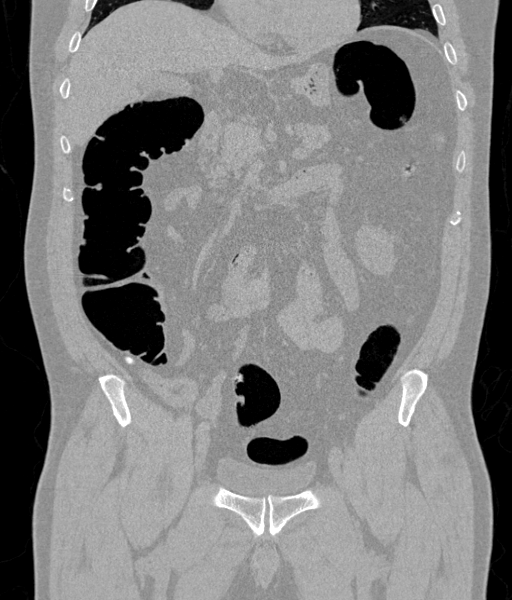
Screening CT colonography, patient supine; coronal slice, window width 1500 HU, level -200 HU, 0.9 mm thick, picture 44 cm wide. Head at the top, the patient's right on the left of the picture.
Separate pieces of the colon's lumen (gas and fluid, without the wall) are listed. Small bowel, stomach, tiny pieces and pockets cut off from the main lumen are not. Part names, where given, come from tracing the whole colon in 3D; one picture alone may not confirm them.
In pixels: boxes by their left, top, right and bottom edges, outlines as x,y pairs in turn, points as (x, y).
The open lumen of the colon shows in 6 places.
1. Ascending colon near the cecum, on the patient's right: outline (180,97,200,106,199,127,178,150,167,153,160,146,156,158,142,150,138,154,147,159,146,167,128,169,141,174,141,183,128,190,141,189,139,196,150,204,148,219,137,224,144,227,142,235,125,249,140,248,142,266,121,279,85,284,85,279,110,279,79,266,89,218,83,191,103,188,101,182,85,182,89,142,94,137,103,142,96,131,127,105); 4.4 cm wide; gas-filled, no fluid.
2. Cecum, on the patient's right: outline (130,283,146,285,156,293,152,299,158,303,163,320,157,320,155,324,161,326,163,345,152,360,163,353,165,362,153,364,152,360,143,360,141,357,147,354,146,350,134,354,129,348,115,346,85,312,82,304,85,293); 5.0 cm wide; gas-filled, no fluid.
3. Sigmoid colon, near the midline: (l=236, t=364, r=279, b=426); 3.0 cm wide; gas-filled, no fluid.
4. Sigmoid colon, near the midline: (l=247, t=436, r=306, b=464); 2.2 cm wide; gas only.
5. Descending colon running into the splenic flexure, on the patient's left: outline (359,41,388,48,406,67,414,103,407,119,403,114,398,117,401,125,396,128,382,128,373,122,372,106,360,78,355,80,358,88,354,93,344,94,338,88,334,69,336,53,344,45); 4.1 cm wide; filled with gas.
6. Sigmoid colon, on the patient's left: outline (383,326,390,326,398,334,399,341,384,372,377,381,371,382,374,386,369,389,365,388,357,382,357,376,362,375,357,371,356,364,360,359,361,348,369,336); 2.7 cm wide; gas only.